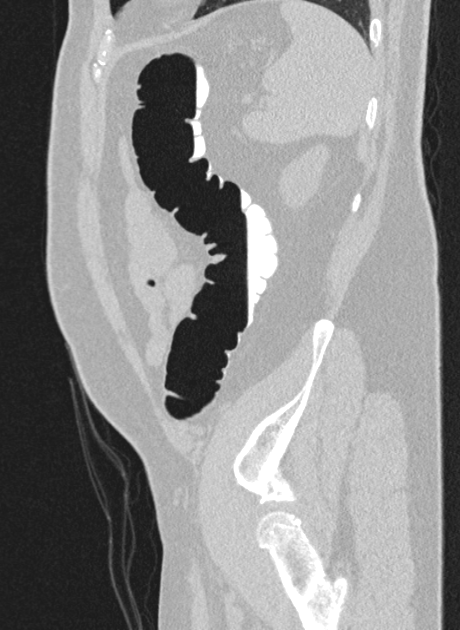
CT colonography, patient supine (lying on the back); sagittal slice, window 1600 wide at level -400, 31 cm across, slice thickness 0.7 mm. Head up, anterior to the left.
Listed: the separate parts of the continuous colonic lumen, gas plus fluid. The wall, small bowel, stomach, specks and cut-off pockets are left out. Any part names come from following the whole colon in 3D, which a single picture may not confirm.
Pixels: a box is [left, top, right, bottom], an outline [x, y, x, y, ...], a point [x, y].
The plane lies 10 cm left of the midline. Colon lumen: one piece.
1. Descending colon near the sigmoid colon: outline [177, 53, 199, 65, 209, 84, 199, 116, 183, 119, 199, 123, 205, 143, 203, 154, 187, 162, 204, 158, 207, 182, 215, 175, 219, 190, 233, 183, 264, 211, 277, 261, 253, 304, 251, 322, 236, 332, 235, 346, 223, 350, 226, 364, 214, 381, 213, 397, 184, 418, 166, 406, 167, 396, 183, 399, 165, 386, 174, 334, 186, 317, 197, 319, 194, 298, 205, 283, 215, 283, 205, 270, 227, 255, 209, 253, 217, 243, 205, 243, 207, 231, 196, 234, 182, 226, 175, 217, 178, 205, 161, 207, 141, 176, 132, 137, 135, 112, 145, 106, 137, 92, 141, 72, 152, 60]; 4.3 cm wide; 15% of it is fluid, contrast-tagged, about 640 HU, fluid at [192, 64, 209, 118], [190, 122, 205, 157] and [239, 189, 277, 325].